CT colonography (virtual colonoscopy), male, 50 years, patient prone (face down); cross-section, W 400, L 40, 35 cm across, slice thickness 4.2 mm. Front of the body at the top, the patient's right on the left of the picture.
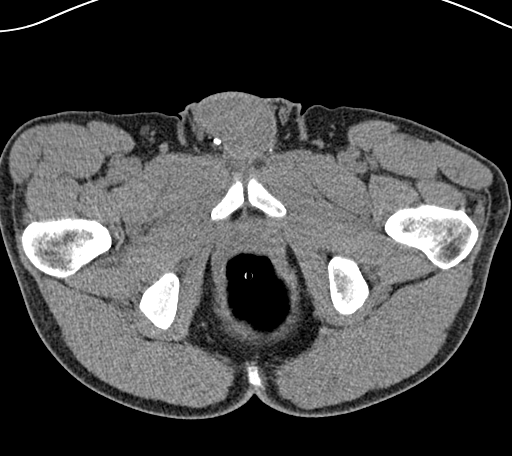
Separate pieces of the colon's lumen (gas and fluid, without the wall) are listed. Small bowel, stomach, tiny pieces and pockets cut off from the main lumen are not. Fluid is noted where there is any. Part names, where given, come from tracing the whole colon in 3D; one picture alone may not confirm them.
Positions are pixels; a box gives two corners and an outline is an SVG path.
Height: about 19 cm below the top of the iliac crests. Colon lumen: one piece.
1. Rectum, near the midline: outline M245 256L265 259L268 262L269 288L281 306L279 309L281 311L267 320L260 312L253 314L249 310L241 309L243 298H235L229 266L233 260Z; 2.6 cm wide.